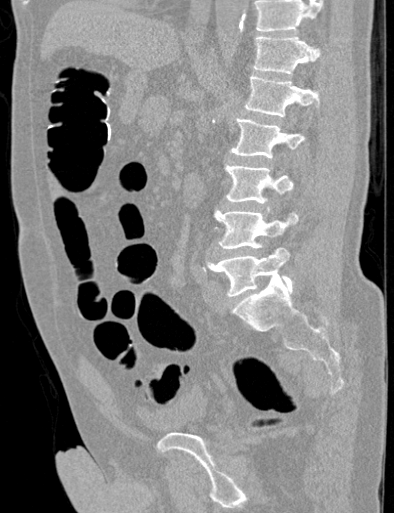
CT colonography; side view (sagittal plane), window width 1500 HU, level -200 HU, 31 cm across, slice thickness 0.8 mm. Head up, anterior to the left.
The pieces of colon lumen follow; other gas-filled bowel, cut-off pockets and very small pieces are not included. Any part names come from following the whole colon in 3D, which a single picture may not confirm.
Positions are pixels; a box gives two corners and an outline is an SVG path.
The fluid lies against the back wall of the bowel, so the patient is supine (face up).
The plane lies 2 cm left of the midline. Colon lumen: 7 pieces.
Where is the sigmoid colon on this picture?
x1=94 y1=322 x2=130 y2=358, 2.5 cm wide, no fluid; x1=118 y1=244 x2=156 y2=283, 2.6 cm wide, no fluid; x1=121 y1=348 x2=135 y2=367, 0.8 cm wide, no fluid; x1=138 y1=294 x2=194 y2=350, 3.0 cm wide, filled with gas; outline M171 365L177 366L179 369L180 374L177 377L178 387L172 397L163 402H159L155 398L152 388L153 387L150 384L153 380L159 381L162 378L167 367Z, 1.6 cm wide, gas-filled, no fluid.
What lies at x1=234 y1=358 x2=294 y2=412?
Rectum near the sigmoid colon, 2.8 cm wide, gas-filled, no fluid.
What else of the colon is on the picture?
Transverse colon, x1=48 y1=69 x2=111 y2=190, 3.8 cm wide, a little fluid, contrast-tagged, about 650 HU, fluid at x1=101 y1=109 x2=111 y2=138.